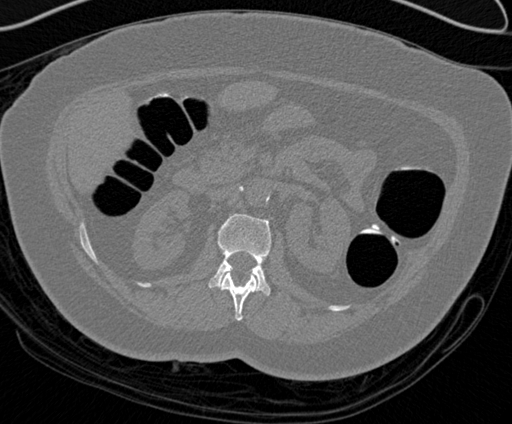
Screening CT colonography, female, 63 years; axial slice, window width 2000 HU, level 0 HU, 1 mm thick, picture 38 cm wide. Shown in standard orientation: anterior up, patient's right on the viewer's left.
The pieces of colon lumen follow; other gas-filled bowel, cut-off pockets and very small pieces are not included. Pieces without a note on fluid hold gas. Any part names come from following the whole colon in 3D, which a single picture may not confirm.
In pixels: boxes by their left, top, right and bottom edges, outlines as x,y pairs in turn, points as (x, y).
Patient prone: fluid settles along the anterior wall.
The slice lies about 9 cm above the iliac crests. Colon lumen: 7 pieces.
1. Hepatic flexure, on the patient's right: (l=94, t=176, r=140, b=215); 2.5 cm wide.
2. Hepatic flexure, on the patient's right: outline (119,161,128,162,150,173,152,176,152,182,150,186,146,190,142,190,124,177,119,175,114,169,114,166); 1.4 cm wide.
3. Transverse colon running into the hepatic flexure, on the patient's right: outline (137,140,142,141,161,158,161,161,155,170,148,168,136,159,128,156,127,152,132,148,133,144); 1.4 cm wide.
4. Transverse colon near the hepatic flexure, on the patient's right: outline (159,93,167,93,169,98,177,104,192,133,185,143,178,144,166,131,165,136,173,146,173,151,169,155,163,154,147,137,138,115,141,103); 2.8 cm wide; about 5% fluid, contrast-tagged, about 360 HU, up to 4 mm deep, fluid at (l=152, t=93, r=169, b=98).
5. Transverse colon, on the patient's right: (l=184, t=99, r=206, b=129); 1.4 cm wide.
6. Descending colon, on the patient's left: (l=347, t=225, r=397, b=286); 3.7 cm wide; fluid fills about 5%, contrast-tagged, about 790 HU, up to 8 mm deep, fluid at (l=360, t=225, r=381, b=235).
7. Transverse colon, on the patient's left: (l=376, t=166, r=444, b=237); 4.5 cm wide; under 5% fluid, about 200 HU, up to 4 mm deep, fluid at (l=397, t=166, r=422, b=171).